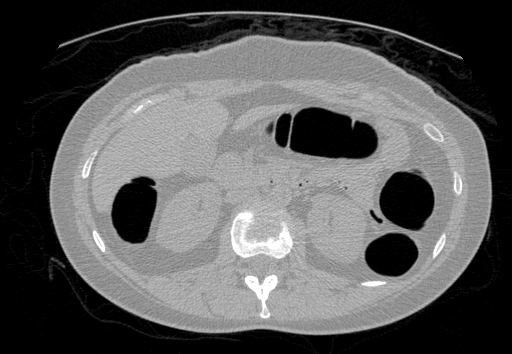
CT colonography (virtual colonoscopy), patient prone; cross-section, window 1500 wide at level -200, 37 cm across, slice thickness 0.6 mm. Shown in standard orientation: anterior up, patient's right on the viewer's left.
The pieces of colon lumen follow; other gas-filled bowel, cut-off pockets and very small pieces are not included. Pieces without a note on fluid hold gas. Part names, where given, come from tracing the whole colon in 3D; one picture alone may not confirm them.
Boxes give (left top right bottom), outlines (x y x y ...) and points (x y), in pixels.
The slice lies about 12 cm above the top of the iliac crests. 5 separate pieces of colon lumen.
| Part | Side | Place | Width |
| --- | --- | --- | --- |
| right colic (hepatic) flexure | on the patient's right | (112 177 156 242) | 3.0 cm |
| transverse colon | near the midline | (276 114 290 146) | 0.9 cm |
| transverse colon | on the patient's left | (290 108 376 157) | 3.4 cm |
| descending colon | on the patient's left | (366 234 417 275) | 3.0 cm |
| transverse colon | on the patient's left | (380 172 433 229) | 3.8 cm |